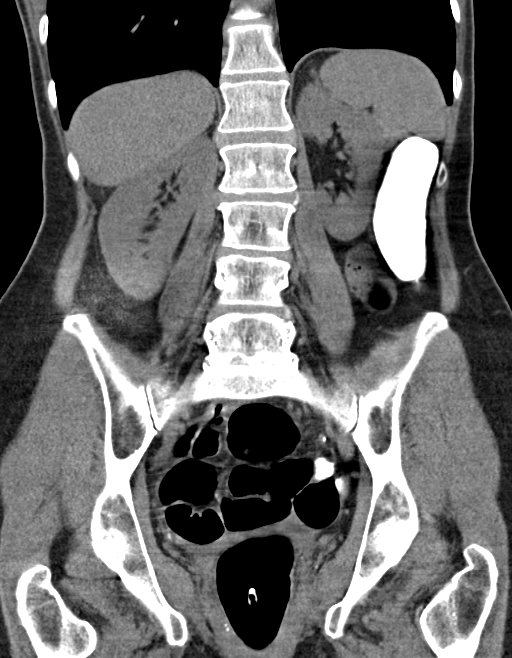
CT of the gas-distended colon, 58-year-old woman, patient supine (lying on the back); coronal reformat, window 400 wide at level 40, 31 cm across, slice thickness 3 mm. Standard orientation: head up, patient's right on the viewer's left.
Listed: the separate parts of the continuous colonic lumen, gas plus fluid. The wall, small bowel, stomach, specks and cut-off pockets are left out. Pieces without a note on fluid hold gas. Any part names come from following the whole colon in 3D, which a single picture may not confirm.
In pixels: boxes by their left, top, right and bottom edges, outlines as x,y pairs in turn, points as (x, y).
4 separate pieces of colon lumen.
Rectum, near the midline, at (l=218, t=541, r=290, b=644): 4.2 cm wide. Colonic loop, near the midline, at (l=229, t=405, r=295, b=457): 2.5 cm wide. Colonic loop, on the patient's left, at (l=319, t=460, r=331, b=476): 0.6 cm wide, filled with fluid, contrast-tagged, about 940 HU. Colonic loop, on the patient's left, at (l=374, t=137, r=437, b=281): 3.1 cm wide, fluid-filled, almost no gas, tagged bright, near 930 HU.